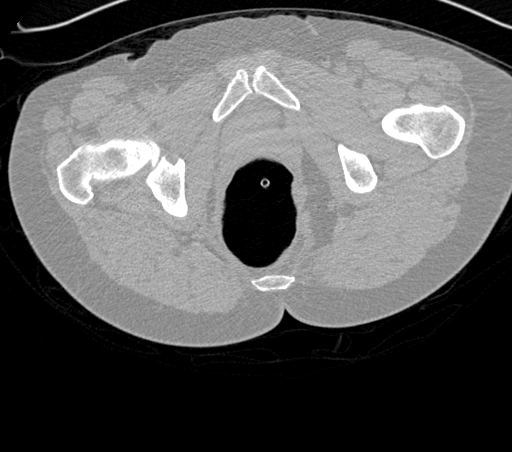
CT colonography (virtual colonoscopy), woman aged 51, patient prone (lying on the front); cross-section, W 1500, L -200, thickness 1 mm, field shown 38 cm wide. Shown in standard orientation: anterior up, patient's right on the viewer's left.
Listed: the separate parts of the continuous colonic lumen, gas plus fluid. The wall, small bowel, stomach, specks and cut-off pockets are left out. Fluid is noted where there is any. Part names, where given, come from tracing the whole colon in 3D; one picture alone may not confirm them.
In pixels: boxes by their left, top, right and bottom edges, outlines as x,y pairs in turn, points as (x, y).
Level: about 17 cm below the top of the iliac crests. Colon lumen: one piece.
1. Rectum, near the midline: (l=223, t=160, r=295, b=266); 5.3 cm wide.